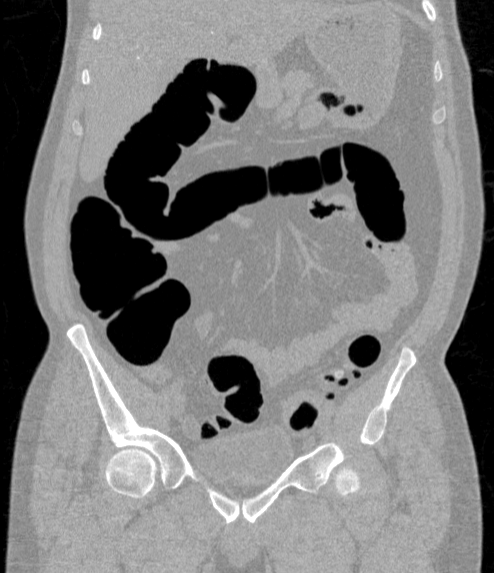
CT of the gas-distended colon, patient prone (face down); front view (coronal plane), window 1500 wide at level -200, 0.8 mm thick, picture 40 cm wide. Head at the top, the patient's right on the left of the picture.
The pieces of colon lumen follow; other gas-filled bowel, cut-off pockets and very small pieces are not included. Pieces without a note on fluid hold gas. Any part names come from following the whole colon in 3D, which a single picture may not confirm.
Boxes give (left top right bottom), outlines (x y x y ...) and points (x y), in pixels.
7 separate pieces of colon lumen.
| Part | Side | Place | Width |
| --- | --- | --- | --- |
| stretch from the ascending colon to the cecum | on the patient's right | outline (90 197 108 203 118 215 119 226 128 230 132 239 148 242 152 246 150 252 161 255 165 261 164 273 136 290 133 299 168 280 180 283 188 292 188 307 173 321 167 342 150 362 131 362 110 340 107 327 122 306 102 317 102 311 90 308 82 297 72 259 71 225 80 203) | 5.6 cm |
| transverse colon running into the right colic (hepatic) flexure | on the patient's right | outline (199 59 206 60 207 71 212 60 219 66 244 68 252 75 255 90 243 112 232 121 221 116 225 103 213 92 206 92 212 106 212 112 205 112 207 128 191 144 176 144 179 155 164 175 147 178 167 187 162 215 169 216 181 189 213 173 258 167 265 175 266 192 260 199 239 205 189 236 154 238 138 230 110 199 105 188 106 171 131 128 152 112 185 67) | 4.2 cm |
| sigmoid colon | near the midline | outline (222 356 244 358 251 364 258 379 258 392 262 401 257 407 256 417 250 421 240 419 225 406 226 397 234 394 240 385 238 383 225 390 219 390 209 374 211 360) | 2.5 cm |
| transverse colon | on the patient's left | outline (333 148 339 149 341 176 338 180 327 183 323 178 317 189 305 192 283 194 270 191 269 169 281 166 284 162 306 158 315 158 319 165 321 155) | 2.6 cm |
| sigmoid colon | on the patient's left | (291 403 316 429) | 1.5 cm |
| transverse colon | on the patient's left | outline (347 143 378 153 389 164 403 196 404 232 399 239 381 240 367 226 357 204 355 181 347 176 349 172 343 154 343 146) | 3.5 cm |
| sigmoid colon | on the patient's left | (349 335 379 366) | 2.2 cm |